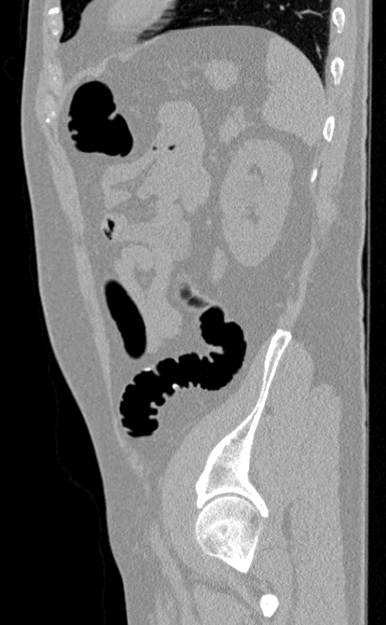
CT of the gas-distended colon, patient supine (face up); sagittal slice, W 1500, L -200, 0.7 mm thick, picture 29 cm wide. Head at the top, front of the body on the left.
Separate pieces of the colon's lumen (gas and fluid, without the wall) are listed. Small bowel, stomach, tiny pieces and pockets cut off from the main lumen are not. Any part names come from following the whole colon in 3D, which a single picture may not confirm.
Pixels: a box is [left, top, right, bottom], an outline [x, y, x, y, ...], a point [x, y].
The plane lies 8 cm left of the midline. 2 separate pieces of colon lumen.
Transverse colon at [69, 81, 131, 155]: 2.9 cm wide, filled with gas. Sigmoid colon near the descending colon at outline [210, 308, 218, 308, 224, 323, 233, 322, 241, 330, 245, 348, 239, 368, 217, 389, 203, 388, 198, 382, 195, 386, 191, 380, 186, 387, 174, 382, 170, 394, 161, 393, 161, 404, 153, 400, 149, 403, 156, 413, 147, 417, 156, 420, 156, 428, 149, 434, 130, 434, 133, 431, 123, 425, 125, 416, 120, 406, 127, 386, 136, 384, 137, 375, 151, 371, 159, 376, 157, 365, 166, 359, 178, 364, 180, 357, 195, 353, 199, 360, 204, 357, 212, 363, 211, 352, 224, 354, 221, 345, 206, 342, 202, 335, 200, 318]: 2.0 cm wide, no fluid.